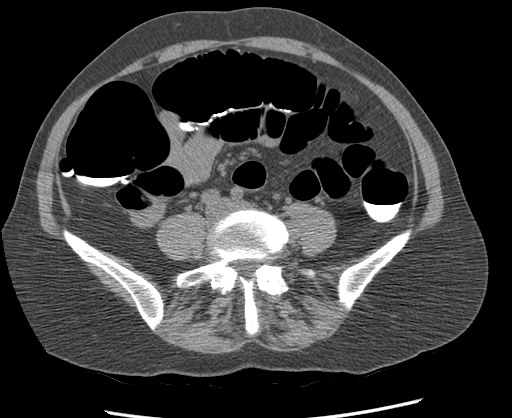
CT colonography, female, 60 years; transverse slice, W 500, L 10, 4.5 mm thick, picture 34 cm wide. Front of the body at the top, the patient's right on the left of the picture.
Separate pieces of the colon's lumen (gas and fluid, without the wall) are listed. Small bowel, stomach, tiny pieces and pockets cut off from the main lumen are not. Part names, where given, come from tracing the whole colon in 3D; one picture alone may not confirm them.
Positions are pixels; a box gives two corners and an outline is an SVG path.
Patient supine (face up): fluid settles along the back wall.
The slice lies about 1 cm below the top of the iliac crests. The open lumen of the colon shows in 4 places.
1. Ascending colon near the cecum, on the patient's right: x1=61 y1=82 x2=168 y2=185; 4.5 cm wide; fluid fills about 5%, tagged bright, near 930 HU, fluid at x1=63 y1=169 x2=127 y2=185.
2. Transverse colon, across the midline: x1=154 y1=51 x2=314 y2=123; 3.8 cm wide; gas, with bright residue at its wall.
3. Transverse colon, on the patient's left: x1=325 y1=92 x2=338 y2=112; 0.8 cm wide; gas-filled, no fluid.
4. Descending colon near the sigmoid colon, on the patient's left: x1=363 y1=172 x2=405 y2=220; 2.3 cm wide; fluid fills about 30%, tagged bright, near 1230 HU, up to 15 mm deep, fluid at x1=364 y1=199 x2=399 y2=220.
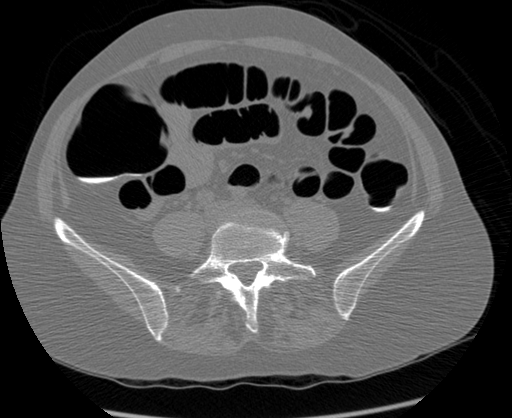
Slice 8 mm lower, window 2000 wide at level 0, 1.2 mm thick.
Colon lumen: 6 pieces.
1. Ascending colon near the cecum, on the patient's right: x1=67 y1=85 x2=166 y2=182; 4.9 cm wide; a little fluid, contrast-tagged, about 920 HU, up to 6 mm deep, fluid at x1=78 y1=174 x2=120 y2=182.
2. Transverse colon, on the patient's right: x1=161 y1=63 x2=242 y2=107; 2.7 cm wide; gas only.
3. Transverse colon, near the midline: x1=247 y1=67 x2=266 y2=100; 1.3 cm wide; no fluid.
4. Transverse colon, near the midline: x1=273 y1=78 x2=289 y2=98; 0.9 cm wide; no fluid.
5. Transverse colon, on the patient's left: x1=290 y1=81 x2=299 y2=99; 0.5 cm wide; no fluid.
6. Sigmoid-descending junction, on the patient's left: x1=361 y1=160 x2=406 y2=211; 2.3 cm wide; about 5% fluid, tagged bright, near 890 HU, up to 5 mm deep, fluid at x1=372 y1=205 x2=389 y2=211.
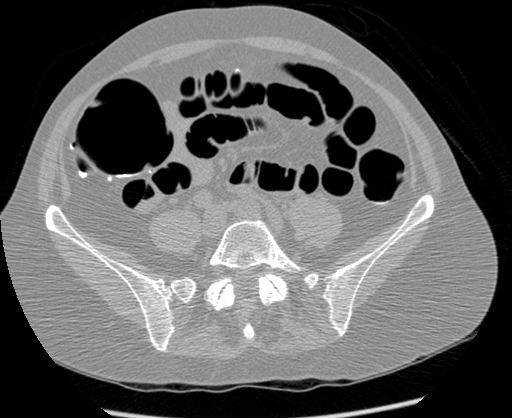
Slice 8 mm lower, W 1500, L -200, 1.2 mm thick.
Colon lumen: 4 pieces.
1. Cecum-ascending junction, on the patient's right: x1=77 y1=79 x2=172 y2=179; 4.9 cm wide; a little fluid, contrast-tagged, about 440 HU, up to 5 mm deep, fluid at x1=106 y1=172 x2=132 y2=179.
2. Transverse colon, on the patient's right: x1=181 y1=78 x2=193 y2=94; 0.8 cm wide; filled with gas.
3. Transverse colon, near the midline: x1=206 y1=71 x2=225 y2=95; 1.0 cm wide; filled with gas.
4. Sigmoid-descending junction, on the patient's left: x1=360 y1=150 x2=403 y2=204; 2.4 cm wide; a trace of fluid.